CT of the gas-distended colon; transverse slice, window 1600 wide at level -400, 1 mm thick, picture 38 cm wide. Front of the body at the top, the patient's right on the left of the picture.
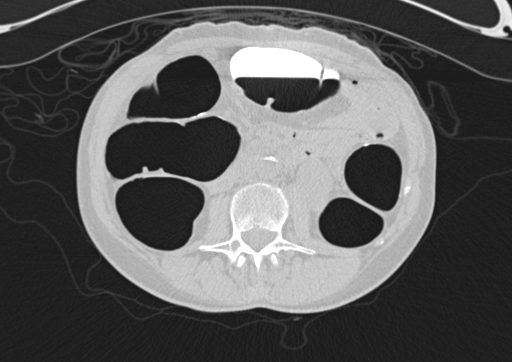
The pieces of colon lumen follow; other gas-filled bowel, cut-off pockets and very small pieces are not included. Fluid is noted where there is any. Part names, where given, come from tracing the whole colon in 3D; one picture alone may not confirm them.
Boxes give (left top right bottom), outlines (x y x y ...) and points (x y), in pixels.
Position: prone (lying on the front), as the fluid layers on the anterior side.
Height: about 7 cm above the iliac crests. The open lumen of the colon shows in 6 places.
1. Transverse colon running into the right colic (hepatic) flexure, on the patient's right: (106 117 239 180); 4.4 cm wide.
2. Ascending colon near the right colic (hepatic) flexure, on the patient's right: (116 178 203 249); 5.1 cm wide.
3. Transverse colon, on the patient's right: (128 56 220 117); 4.2 cm wide.
4. Transverse colon, near the midline: (231 46 342 111); 4.4 cm wide; about 55% fluid, contrast-tagged, about 1150 HU, up to 27 mm deep, fluid at (231 46 342 81).
5. Descending colon, on the patient's left: (319 198 382 246); 3.5 cm wide.
6. Transverse colon, on the patient's left: (345 145 400 209); 4.1 cm wide.